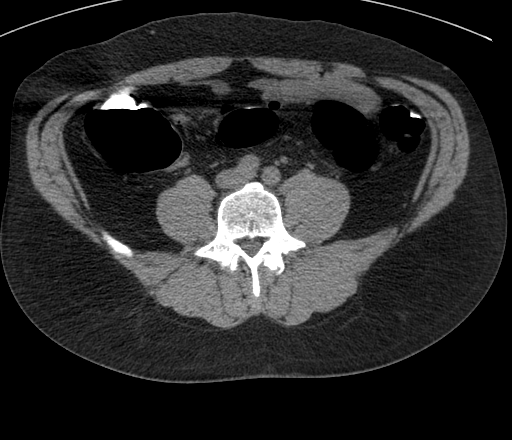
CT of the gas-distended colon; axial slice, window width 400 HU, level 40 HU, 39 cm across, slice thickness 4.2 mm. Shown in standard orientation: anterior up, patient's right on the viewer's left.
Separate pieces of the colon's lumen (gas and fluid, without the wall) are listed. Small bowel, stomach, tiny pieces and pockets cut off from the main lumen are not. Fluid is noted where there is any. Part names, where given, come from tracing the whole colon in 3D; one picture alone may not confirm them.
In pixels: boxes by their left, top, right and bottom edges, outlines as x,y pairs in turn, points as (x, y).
Patient prone (face down): fluid settles along the anterior wall.
The slice lies at the top of the iliac crests. Colon lumen: 4 pieces.
1. Colon, on the patient's right: (l=86, t=91, r=179, b=170); 4.9 cm wide; fluid fills about 15%, tagged (1260 HU), up to 17 mm deep, fluid at (l=99, t=91, r=148, b=113).
2. Colon, near the midline: (l=221, t=110, r=275, b=146); 2.6 cm wide.
3. Colon, on the patient's left: (l=313, t=103, r=375, b=168); 3.1 cm wide.
4. Colon, on the patient's left: (l=382, t=107, r=422, b=136); 1.8 cm wide; about 5% fluid, tagged bright, near 420 HU, up to 5 mm deep, fluid at (l=410, t=114, r=417, b=119).
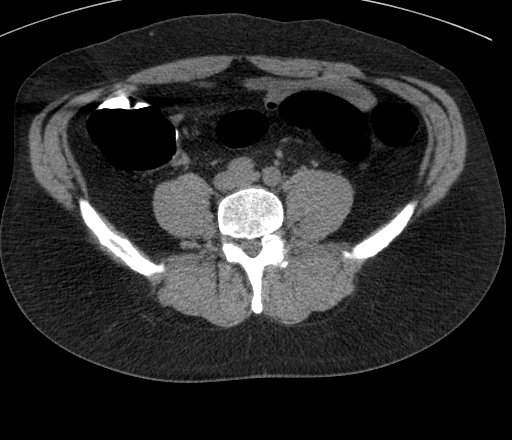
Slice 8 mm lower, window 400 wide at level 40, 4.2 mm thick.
4 separate pieces of colon lumen.
1. Colon, on the patient's right: (l=89, t=97, r=173, b=168); 4.8 cm wide; about 10% fluid, tagged (900 HU), up to 11 mm deep, fluid at (l=96, t=97, r=149, b=111).
2. Colon, near the midline: (l=218, t=111, r=264, b=145); 2.5 cm wide.
3. Colon, on the patient's left: outline (308,94,336,98,361,115,365,130,359,141,366,142,362,154,350,157,325,144,313,130,313,116,305,125,285,116,283,109,287,102); 3.4 cm wide.
4. Colon, on the patient's left: (l=374, t=105, r=415, b=144); 2.8 cm wide.
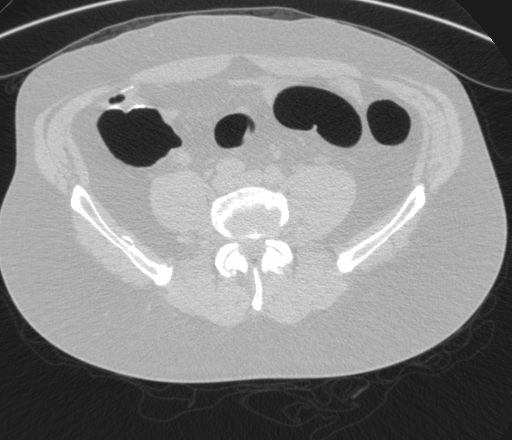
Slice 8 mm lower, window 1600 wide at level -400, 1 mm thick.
4 separate pieces of colon lumen.
1. Colon, on the patient's right: (l=98, t=104, r=180, b=165); 4.1 cm wide; under 5% fluid, contrast-tagged, about 230 HU, up to 5 mm deep, fluid at (l=129, t=104, r=149, b=110).
2. Colon, near the midline: (l=215, t=114, r=252, b=146); 2.1 cm wide.
3. Colon, on the patient's left: (l=274, t=87, r=360, b=146); 3.1 cm wide.
4. Colon, on the patient's left: (l=367, t=101, r=409, b=143); 2.9 cm wide.